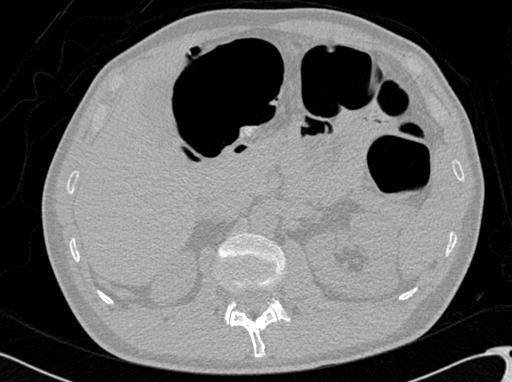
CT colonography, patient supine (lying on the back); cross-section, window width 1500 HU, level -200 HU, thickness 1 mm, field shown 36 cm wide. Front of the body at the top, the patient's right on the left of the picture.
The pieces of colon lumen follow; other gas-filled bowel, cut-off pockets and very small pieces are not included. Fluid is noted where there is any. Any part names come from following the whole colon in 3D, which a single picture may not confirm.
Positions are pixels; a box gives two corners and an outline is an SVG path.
Level: about 10 cm above the iliac crests. Colon lumen: 5 pieces.
1. Hepatic flexure, near the midline: x1=172 y1=38 x2=283 y2=156; 5.7 cm wide.
2. Transverse colon, on the patient's left: x1=301 y1=46 x2=371 y2=116; 3.7 cm wide.
3. Descending colon near the splenic flexure, on the patient's left: x1=367 y1=136 x2=429 y2=199; 3.8 cm wide; 5% of it is fluid, untagged (20 HU), up to 7 mm deep, fluid at x1=390 y1=190 x2=412 y2=199.
4. Splenic flexure, on the patient's left: x1=378 y1=81 x2=407 y2=115; 1.9 cm wide.
5. Descending colon near the splenic flexure, on the patient's left: x1=400 y1=123 x2=422 y2=136; 0.7 cm wide.
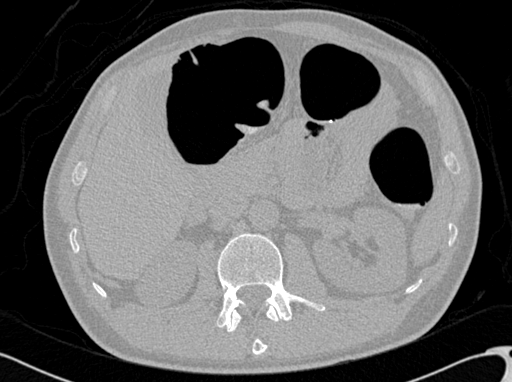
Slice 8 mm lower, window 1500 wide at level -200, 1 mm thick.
The open lumen of the colon shows in 3 places.
1. Hepatic flexure, near the midline: x1=167 y1=37 x2=283 y2=163; 5.2 cm wide.
2. Transverse colon, on the patient's left: x1=300 y1=44 x2=379 y2=119; 4.7 cm wide.
3. Descending colon near the splenic flexure, on the patient's left: x1=370 y1=128 x2=432 y2=209; 4.1 cm wide; 5% of it is fluid, near 120 HU, up to 6 mm deep, fluid at x1=395 y1=202 x2=422 y2=209.
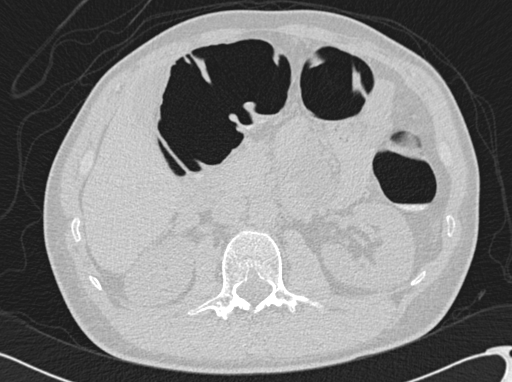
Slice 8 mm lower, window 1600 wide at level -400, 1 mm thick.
Colon lumen: 4 pieces.
1. Hepatic flexure, on the patient's right: outline M244 40L269 44L277 67L280 56L286 59L290 73L283 105L274 113H260L254 101H245L241 106L250 123H242L234 112L227 115L235 123V130L242 134L240 142L220 162L209 164L194 158L199 169L191 170L158 128L171 68L181 58L190 65L189 55L210 85L204 58L192 52Z; 4.8 cm wide.
2. Ascending colon near the hepatic flexure, on the patient's right: x1=159 y1=141 x2=184 y2=174; 0.5 cm wide.
3. Transverse colon, on the patient's left: x1=301 y1=47 x2=372 y2=119; 3.5 cm wide.
4. Descending colon near the splenic flexure, on the patient's left: x1=373 y1=152 x2=435 y2=209; 3.5 cm wide; fluid fills about 5%, near 180 HU, up to 6 mm deep, fluid at x1=396 y1=202 x2=428 y2=209.